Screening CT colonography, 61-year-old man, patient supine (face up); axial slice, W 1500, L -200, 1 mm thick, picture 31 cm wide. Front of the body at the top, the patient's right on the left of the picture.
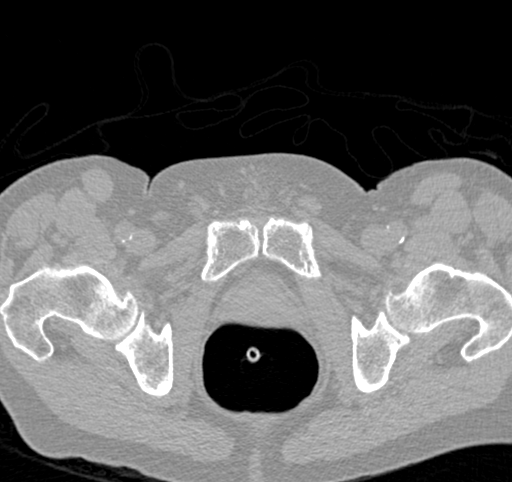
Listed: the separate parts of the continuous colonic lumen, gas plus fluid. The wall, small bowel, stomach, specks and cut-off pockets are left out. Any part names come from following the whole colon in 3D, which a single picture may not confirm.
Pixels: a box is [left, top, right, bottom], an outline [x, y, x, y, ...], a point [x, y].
Level: about 18 cm below the iliac crests. Colon lumen: one piece.
| Part | Side | Place | Width | Content |
| --- | --- | --- | --- | --- |
| rectum | across the midline | [203, 325, 317, 411] | 5.0 cm | gas only |
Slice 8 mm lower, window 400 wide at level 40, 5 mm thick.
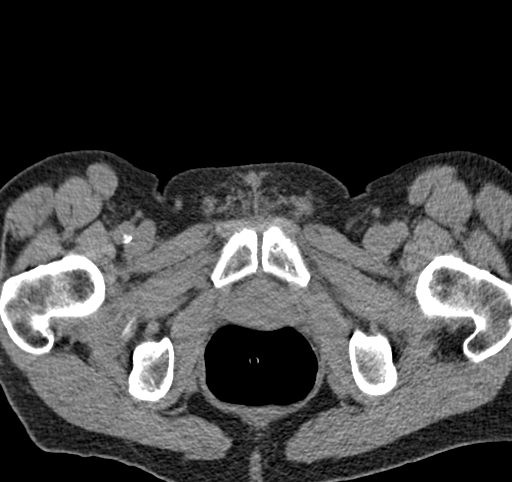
One piece of colon lumen.
| Part | Side | Place | Width | Content |
| --- | --- | --- | --- | --- |
| rectum | near the midline | [206, 328, 316, 402] | 4.2 cm | gas only |
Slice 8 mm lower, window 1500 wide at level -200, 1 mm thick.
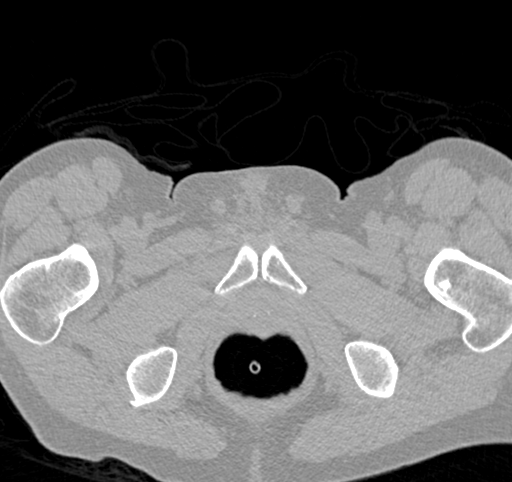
One piece of colon lumen.
| Part | Side | Place | Width | Content |
| --- | --- | --- | --- | --- |
| rectum | near the midline | [214, 335, 306, 397] | 3.4 cm | gas-filled, no fluid |